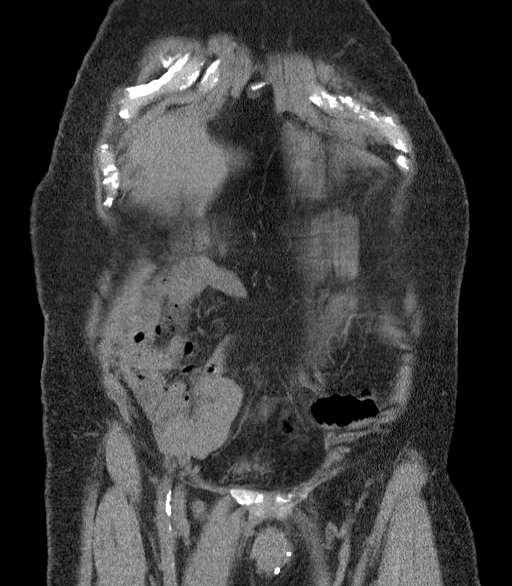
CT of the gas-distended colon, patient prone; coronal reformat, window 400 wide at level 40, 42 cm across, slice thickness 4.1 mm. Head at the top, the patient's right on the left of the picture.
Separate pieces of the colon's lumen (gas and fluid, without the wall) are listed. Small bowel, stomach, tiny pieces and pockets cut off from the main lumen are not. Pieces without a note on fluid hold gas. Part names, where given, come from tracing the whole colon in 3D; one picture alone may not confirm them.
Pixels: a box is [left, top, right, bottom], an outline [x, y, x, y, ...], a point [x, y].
The open lumen of the colon shows in 2 places.
1. Transverse colon, on the patient's left: [309, 241, 333, 247]; 0.6 cm wide; fluid-filled, almost no gas, untagged (0 HU).
2. Sigmoid colon, on the patient's left: outline [333, 398, 351, 399, 360, 403, 370, 403, 376, 409, 375, 411, 367, 414, 365, 413, 362, 416, 358, 414, 355, 417, 352, 415, 351, 418, 343, 423, 338, 422, 332, 416, 329, 422, 325, 419, 321, 412, 320, 405, 323, 402, 328, 404]; 1.8 cm wide.